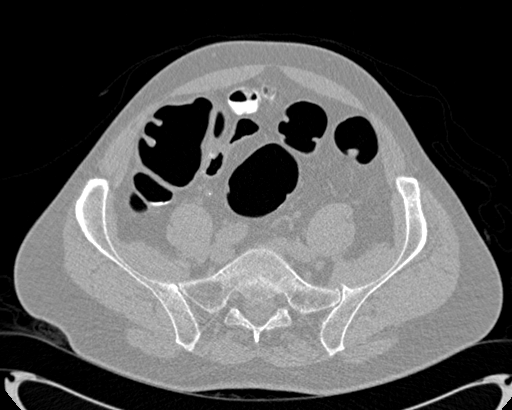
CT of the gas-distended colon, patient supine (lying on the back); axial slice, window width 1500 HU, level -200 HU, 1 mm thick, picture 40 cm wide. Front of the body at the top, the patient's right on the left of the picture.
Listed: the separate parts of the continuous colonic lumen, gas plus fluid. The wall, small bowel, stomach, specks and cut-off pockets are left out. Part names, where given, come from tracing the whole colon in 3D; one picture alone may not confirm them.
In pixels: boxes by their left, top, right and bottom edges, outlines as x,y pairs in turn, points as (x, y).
Level: about 4 cm below the iliac crests. Colon lumen: 7 pieces.
| Part | Side | Place | Width | Content |
| --- | --- | --- | --- | --- |
| ascending colon | on the patient's right | (l=130, t=195, r=145, b=209) | 0.8 cm | gas-filled, no fluid |
| ascending colon near the cecum | on the patient's right | outline (138,173,148,176,158,185,169,191,171,193,170,198,166,200,148,200,135,185,134,177) | 1.4 cm | gas-filled; some tagged residue lies along the wall |
| cecum near the ascending colon | on the patient's right | outline (198,98,211,104,199,144,199,165,187,183,172,184,143,163,139,142,143,139,149,147,155,146,156,140,145,132,145,127,150,122,158,127,163,124,154,116,159,109,190,105) | 3.7 cm | no fluid |
| cecum | on the patient's right | (l=214, t=113, r=223, b=136) | 0.6 cm | no fluid |
| sigmoid colon | near the midline | (l=227, t=144, r=297, b=216) | 4.3 cm | filled with gas |
| sigmoid colon | on the patient's left | (l=279, t=102, r=326, b=151) | 2.7 cm | gas-filled, no fluid |
| sigmoid colon | on the patient's left | (l=335, t=117, r=377, b=163) | 2.4 cm | no fluid |